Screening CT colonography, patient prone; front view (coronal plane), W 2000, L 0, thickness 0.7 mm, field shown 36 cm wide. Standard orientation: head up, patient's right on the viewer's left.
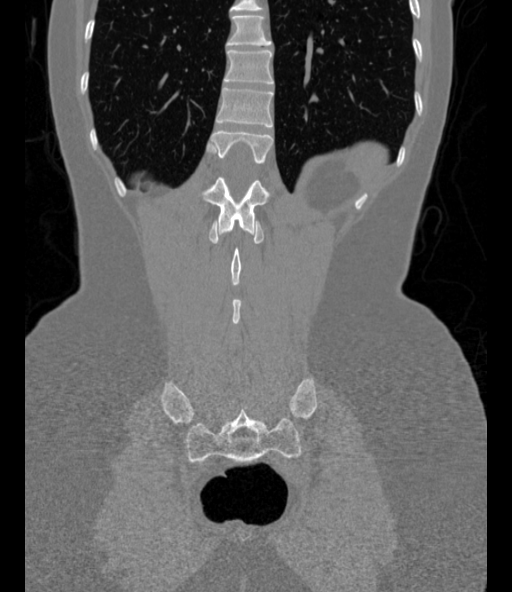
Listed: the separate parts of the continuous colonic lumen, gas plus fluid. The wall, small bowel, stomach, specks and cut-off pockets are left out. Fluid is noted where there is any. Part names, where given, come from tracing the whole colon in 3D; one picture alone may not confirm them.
Pixels: a box is [left, top, right, bottom], an outline [x, y, x, y, ...], a point [x, y].
The open lumen of the colon shows in one place.
Rectum near the sigmoid colon, near the midline, at [201, 464, 286, 525]: 4.0 cm wide.